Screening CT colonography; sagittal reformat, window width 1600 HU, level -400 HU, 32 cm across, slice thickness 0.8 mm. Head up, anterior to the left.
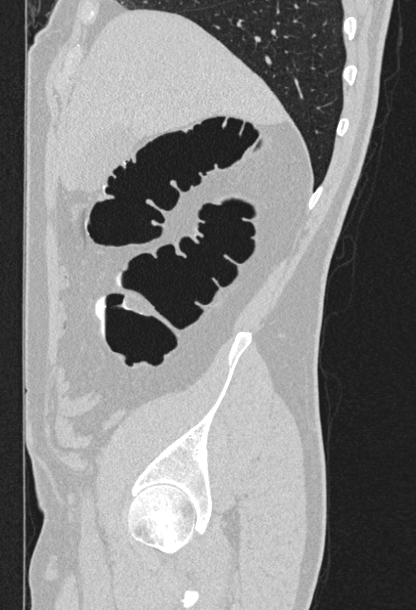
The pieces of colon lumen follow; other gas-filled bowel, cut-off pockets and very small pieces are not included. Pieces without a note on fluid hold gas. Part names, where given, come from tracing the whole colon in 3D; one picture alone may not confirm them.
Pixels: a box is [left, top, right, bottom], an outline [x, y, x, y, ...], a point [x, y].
The fluid lies against the front wall of the bowel, so the patient is prone.
The plane lies 9 cm right of the midline. The open lumen of the colon shows in 3 places.
1. Transverse colon running into the hepatic flexure: outline [217, 117, 224, 117, 222, 129, 229, 118, 241, 121, 237, 134, 240, 137, 246, 123, 256, 130, 256, 138, 241, 156, 228, 166, 221, 168, 214, 163, 205, 174, 198, 171, 199, 182, 190, 184, 186, 190, 172, 178, 169, 184, 178, 197, 168, 210, 146, 198, 144, 202, 163, 218, 162, 222, 150, 220, 151, 225, 161, 228, 158, 236, 122, 245, 95, 242, 88, 230, 90, 215, 97, 203, 115, 198, 106, 192, 109, 177, 117, 177, 114, 170, 119, 166, 124, 170, 130, 161, 135, 164, 138, 151, 156, 138, 178, 131, 186, 134, 195, 125]; 3.7 cm wide.
2. Cecum: outline [112, 294, 123, 296, 115, 307, 152, 316, 172, 333, 176, 344, 162, 355, 159, 363, 153, 364, 142, 359, 130, 365, 125, 361, 126, 356, 114, 351, 102, 336, 101, 320, 95, 313, 95, 305, 102, 297]; 3.5 cm wide; 10% of it is fluid, tagged bright, near 470 HU, up to 9 mm deep, fluid at [95, 297, 106, 337].
3. Stretch from the ascending colon to the cecum: outline [231, 200, 252, 207, 254, 214, 240, 219, 253, 227, 249, 237, 253, 250, 242, 262, 226, 253, 222, 255, 235, 265, 236, 274, 225, 286, 214, 276, 210, 278, 217, 289, 209, 302, 193, 302, 202, 310, 195, 320, 180, 329, 141, 293, 117, 284, 117, 276, 141, 254, 156, 259, 160, 248, 171, 245, 174, 253, 185, 259, 181, 239, 188, 237, 198, 245, 197, 236, 204, 236, 199, 230, 199, 223, 206, 222, 199, 217, 203, 206, 220, 206]; 4.4 cm wide; a little fluid, tagged bright, near 250 HU, up to 5 mm deep, fluid at [117, 274, 122, 286].